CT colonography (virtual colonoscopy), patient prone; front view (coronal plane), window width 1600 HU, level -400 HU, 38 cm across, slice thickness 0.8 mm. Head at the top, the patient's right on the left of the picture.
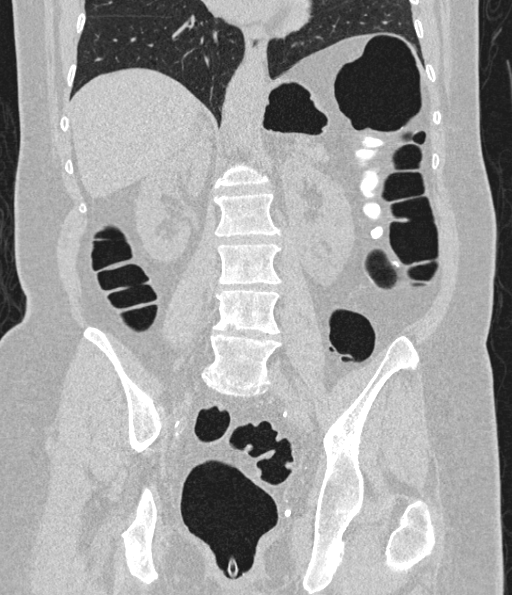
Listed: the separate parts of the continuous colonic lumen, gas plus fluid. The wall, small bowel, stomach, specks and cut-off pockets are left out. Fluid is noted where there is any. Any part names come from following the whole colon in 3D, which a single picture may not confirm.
Pixels: a box is [left, top, right, bottom], an outline [x, y, x, y, ...], a point [x, y].
16 separate pieces of colon lumen.
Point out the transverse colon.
On the patient's left, [383, 173, 423, 201], 1.9 cm wide; on the patient's left, [390, 197, 437, 263], 3.0 cm wide; on the patient's left, [394, 145, 420, 169], 1.7 cm wide; on the patient's left, [409, 262, 436, 279], 1.0 cm wide; on the patient's left, [412, 131, 424, 143], 0.7 cm wide.
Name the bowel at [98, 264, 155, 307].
Ascending colon near the cecum, 1.6 cm wide.
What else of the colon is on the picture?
Right colic (hepatic) flexure running into the ascending colon, on the patient's right, [92, 228, 131, 270], 1.8 cm wide.
Upper cecum or lowest ascending colon, on the patient's right, outline [152, 305, 155, 305, 156, 307, 154, 317, 151, 323, 143, 330, 136, 330, 134, 327, 129, 325, 125, 321, 122, 315, 122, 313, 124, 312], 1.6 cm wide.
Rectum, outline [209, 462, 235, 468, 275, 505, 275, 524, 258, 537, 251, 565, 237, 577, 235, 558, 231, 555, 227, 562, 229, 577, 210, 545, 190, 531, 182, 515, 188, 476, 195, 467], 5.7 cm wide.
Rectosigmoid region, [195, 406, 229, 440], 2.1 cm wide.
Sigmoid colon, near the midline, outline [264, 421, 269, 423, 270, 429, 276, 432, 274, 439, 277, 443, 286, 439, 289, 444, 292, 460, 286, 460, 283, 465, 290, 471, 282, 481, 277, 483, 263, 479, 261, 477, 262, 469, 257, 465, 260, 461, 271, 459, 276, 452, 274, 448, 254, 456, 249, 453, 253, 449, 251, 443, 238, 448, 230, 442, 236, 429, 248, 424, 256, 428], 1.8 cm wide.
Junction of the sigmoid and descending colon, on the patient's left, [330, 310, 374, 360], 3.0 cm wide.
Descending colon running into the splenic flexure, on the patient's left, [335, 35, 420, 130], 5.7 cm wide.
Descending colon, on the patient's left, outline [361, 136, 375, 136, 382, 142, 382, 144, 379, 146, 363, 147, 364, 149, 376, 150, 376, 153, 369, 158, 360, 158, 355, 155, 356, 150, 362, 148], 0.9 cm wide, fluid fills about 90%, tagged bright, near 810 HU, fluid at [361, 136, 382, 146] and [356, 149, 376, 157].
Descending colon, on the patient's left, [363, 204, 380, 221], 1.0 cm wide, fluid-filled, almost no gas, tagged (950 HU).
Descending colon, on the patient's left, [368, 252, 397, 287], 1.8 cm wide, a trace of fluid.